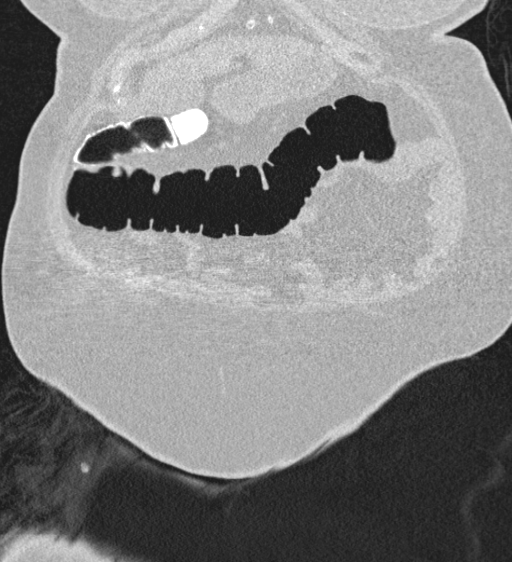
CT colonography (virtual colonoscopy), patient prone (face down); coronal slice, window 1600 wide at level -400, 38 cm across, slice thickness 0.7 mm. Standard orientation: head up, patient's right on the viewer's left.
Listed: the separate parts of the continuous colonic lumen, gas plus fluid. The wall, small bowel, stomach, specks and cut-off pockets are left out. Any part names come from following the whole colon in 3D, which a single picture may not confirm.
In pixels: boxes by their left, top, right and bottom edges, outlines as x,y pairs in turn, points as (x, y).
Colon lumen: one piece.
Colonic loop, across the midline, at outline (352,95,384,106,392,153,382,160,367,159,362,149,352,159,336,153,333,166,317,165,318,179,296,216,273,233,240,234,237,222,234,233,218,237,203,234,202,222,195,232,181,231,178,223,173,231,156,230,152,217,146,229,133,228,127,217,124,227,108,230,81,222,77,210,70,213,75,157,89,136,109,126,188,110,207,118,205,131,184,144,116,153,85,165,84,172,111,167,113,178,123,172,129,178,141,169,154,178,155,195,165,176,195,169,208,181,215,168,232,166,238,178,240,169,251,165,266,191,263,165,275,165,269,156,284,137,297,128,310,135,309,116,327,106,335,110,337,100): 3.8 cm wide, 10% of it is fluid, tagged bright, near 840 HU, fluid at outline (188,110,199,110,203,112,207,118,207,125,205,131,203,133,197,137,185,142,184,144,179,144,176,146,162,146,157,150,129,150,116,153,113,156,111,156,110,158,110,153,114,149,121,152,127,151,134,143,136,145,137,142,135,141,137,142,138,140,132,135,131,131,128,131,121,126,113,128,112,130,111,128,109,130,108,128,105,132,103,131,98,135,94,136,99,132,102,132,105,128,109,126,116,125,119,123,132,122,137,120,140,116,157,116,158,118,171,118,172,116).